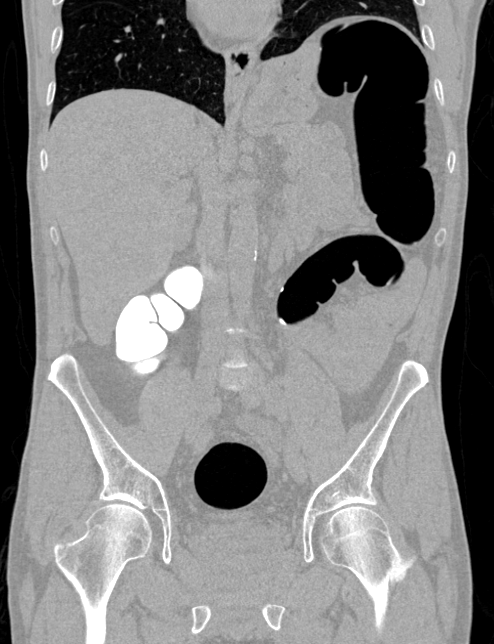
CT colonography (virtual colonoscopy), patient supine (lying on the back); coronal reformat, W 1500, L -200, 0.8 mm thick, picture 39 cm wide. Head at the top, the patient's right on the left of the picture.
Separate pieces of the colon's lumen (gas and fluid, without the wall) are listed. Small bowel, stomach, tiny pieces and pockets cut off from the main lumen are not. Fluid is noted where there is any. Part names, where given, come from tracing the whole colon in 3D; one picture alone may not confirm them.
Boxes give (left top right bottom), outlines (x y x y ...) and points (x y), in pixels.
The open lumen of the colon shows in 4 places.
1. Colonic loop, on the patient's right: outline (185 265 201 271 205 266 209 272 200 300 193 309 183 310 184 322 178 329 164 331 167 343 160 353 158 367 139 375 131 361 137 356 123 360 116 354 117 319 133 298 164 293 165 277); 3.9 cm wide; fluid-filled, almost no gas, tagged (1120 HU).
2. Colonic loop, near the midline: (195 443 266 508); 5.0 cm wide.
3. Colonic loop, on the patient's left: outline (356 235 375 235 396 249 402 261 396 279 393 274 384 285 374 285 354 259 353 270 346 279 338 283 331 278 335 286 332 294 323 302 317 300 313 313 287 323 279 315 278 300 289 278 327 245); 3.1 cm wide; gas, with bright residue at its wall.
4. Colonic loop, on the patient's left: outline (366 20 391 25 404 33 419 49 427 67 426 91 415 102 423 104 424 161 419 167 431 179 433 214 422 236 410 243 400 242 381 229 378 215 363 193 354 111 368 76 364 74 353 91 347 90 348 82 344 81 338 95 328 94 318 80 323 36 334 28 340 27 340 32); 5.3 cm wide.